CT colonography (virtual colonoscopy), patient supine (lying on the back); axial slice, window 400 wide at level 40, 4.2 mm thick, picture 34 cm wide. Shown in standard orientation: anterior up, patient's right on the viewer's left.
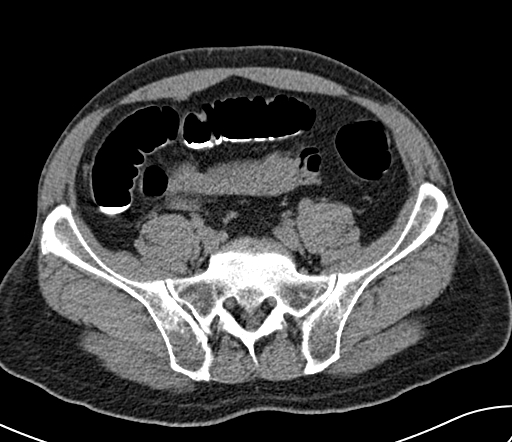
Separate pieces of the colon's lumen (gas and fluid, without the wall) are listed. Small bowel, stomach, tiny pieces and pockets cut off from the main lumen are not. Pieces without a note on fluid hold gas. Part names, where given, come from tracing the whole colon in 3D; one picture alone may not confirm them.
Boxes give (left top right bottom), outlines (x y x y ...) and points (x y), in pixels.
The slice lies about 5 cm below the top of the iliac crests. 4 separate pieces of colon lumen.
Sigmoid colon, on the patient's right, at outline (153 107 163 117 166 108 173 111 177 119 175 134 172 137 167 131 164 141 147 151 135 142 129 142 142 159 129 163 136 173 130 177 131 184 126 189 127 207 106 212 101 209 94 186 98 155 127 119): 2.5 cm wide, fluid fills about 5%, contrast-tagged, about 930 HU, up to 7 mm deep, fluid at (101 204 127 213). Sigmoid colon, on the patient's right, at outline (191 114 196 121 200 124 205 125 208 138 211 140 210 144 205 146 193 147 187 143 187 139 185 137 185 123): 1.5 cm wide, fluid fills about 20%, contrast-tagged, about 940 HU, up to 7 mm deep, fluid at (187 138 211 147). Sigmoid colon, across the midline, at (207 96 303 143): 2.8 cm wide, 5% of it is fluid, tagged (220 HU), up to 4 mm deep, fluid at (216 135 231 143) and (246 136 278 141). Junction of the sigmoid and descending colon, on the patient's left, at (337 122 389 177): 2.8 cm wide.
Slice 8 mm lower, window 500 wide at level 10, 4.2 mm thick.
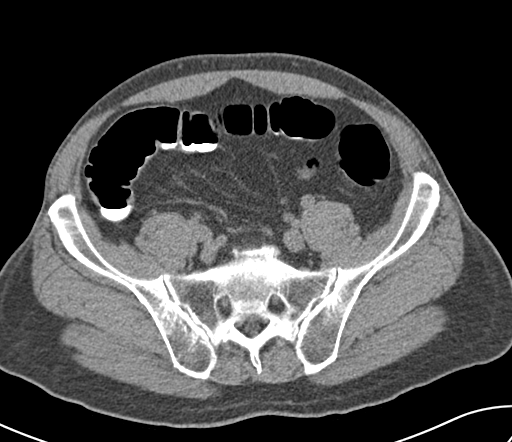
6 separate pieces of colon lumen.
Sigmoid colon, on the patient's right, at outline (157 108 177 111 173 139 177 144 165 147 157 136 153 137 153 151 143 156 127 183 116 185 129 191 119 198 128 207 126 214 117 219 108 218 102 211 102 196 91 187 94 177 86 174 88 166 94 167 90 160 92 151 128 114): 3.0 cm wide, 5% of it is fluid, tagged bright, near 1040 HU, up to 10 mm deep, fluid at (162 141 177 147) and (102 205 128 219). Sigmoid colon, on the patient's right, at (183 113 215 151): 1.6 cm wide, about 30% fluid, tagged bright, near 1170 HU, up to 7 mm deep, fluid at (183 141 215 151). Sigmoid colon, near the midline, at (225 107 250 131): 1.6 cm wide. Sigmoid colon, near the midline, at (255 107 265 131): 0.8 cm wide. Sigmoid colon, on the patient's left, at (270 98 332 137): 2.4 cm wide. Junction of the sigmoid and descending colon, on the patient's left, at (340 126 388 183): 2.8 cm wide.
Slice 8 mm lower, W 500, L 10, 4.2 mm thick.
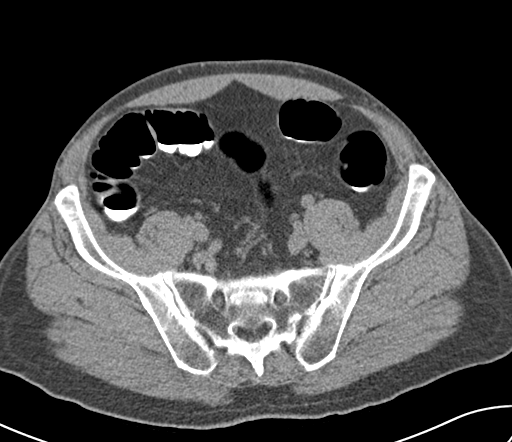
The open lumen of the colon shows in 7 places.
Sigmoid colon, on the patient's right, at outline (130 114 142 119 154 149 146 154 137 153 135 155 137 164 125 166 129 171 127 175 113 176 98 169 93 158 102 150 100 145 102 139 119 121): 2.4 cm wide. Sigmoid colon, on the patient's right, at (105 196 133 219): 1.5 cm wide, fluid fills about 45%, tagged (940 HU), up to 10 mm deep, fluid at (106 205 133 219). Sigmoid colon, on the patient's right, at (147 111 212 155): 2.4 cm wide, 20% of it is fluid, tagged (1120 HU), fluid at (159 138 211 155). Sigmoid colon, near the midline, at (227 137 241 152): 0.8 cm wide. Sigmoid colon near the rectum, near the midline, at (240 148 260 167): 1.2 cm wide. Sigmoid colon, on the patient's left, at (280 100 333 139): 2.4 cm wide. Junction of the sigmoid and descending colon, on the patient's left, at (342 133 384 185): 2.3 cm wide, gas, with bright residue at its wall.